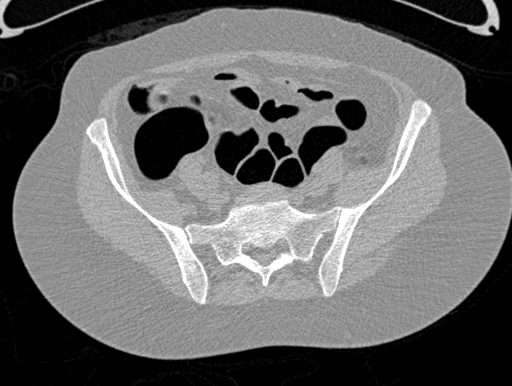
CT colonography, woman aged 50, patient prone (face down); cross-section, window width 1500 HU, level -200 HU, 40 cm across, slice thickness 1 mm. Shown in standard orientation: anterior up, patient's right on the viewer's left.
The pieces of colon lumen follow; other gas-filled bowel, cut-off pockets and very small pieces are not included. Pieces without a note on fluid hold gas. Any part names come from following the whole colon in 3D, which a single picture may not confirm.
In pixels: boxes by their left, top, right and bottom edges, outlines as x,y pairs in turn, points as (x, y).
The slice lies about 5 cm below the top of the iliac crests. Colon lumen: one piece.
Sigmoid colon, on the patient's right, at (l=135, t=108, r=207, b=178): 3.9 cm wide.